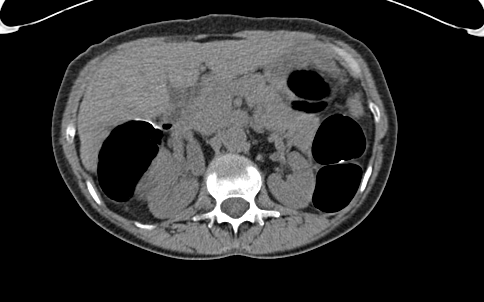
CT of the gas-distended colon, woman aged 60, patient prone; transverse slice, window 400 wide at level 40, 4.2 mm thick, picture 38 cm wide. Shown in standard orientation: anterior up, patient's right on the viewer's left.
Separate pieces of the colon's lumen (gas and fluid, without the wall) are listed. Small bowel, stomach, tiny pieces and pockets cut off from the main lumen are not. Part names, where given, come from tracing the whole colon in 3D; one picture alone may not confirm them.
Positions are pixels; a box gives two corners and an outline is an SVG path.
Height: about 11 cm above the iliac crests. The open lumen of the colon shows in 4 places.
| Part | Side | Place | Width | Content |
| --- | --- | --- | --- | --- |
| hepatic flexure | on the patient's right | x1=99 y1=122 x2=159 y2=199 | 3.6 cm | gas-filled; some tagged residue lies along the wall |
| transverse colon | on the patient's left | x1=292 y1=73 x2=324 y2=96 | 1.7 cm | no fluid |
| splenic flexure | on the patient's left | x1=313 y1=116 x2=364 y2=163 | 3.3 cm | no fluid |
| descending colon near the splenic flexure | on the patient's left | x1=313 y1=165 x2=360 y2=211 | 3.0 cm | gas-filled, no fluid |